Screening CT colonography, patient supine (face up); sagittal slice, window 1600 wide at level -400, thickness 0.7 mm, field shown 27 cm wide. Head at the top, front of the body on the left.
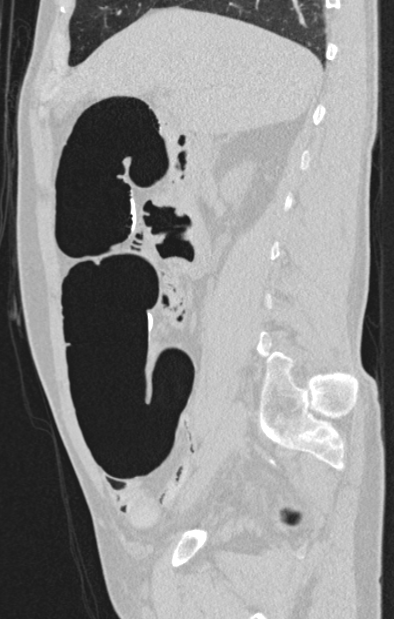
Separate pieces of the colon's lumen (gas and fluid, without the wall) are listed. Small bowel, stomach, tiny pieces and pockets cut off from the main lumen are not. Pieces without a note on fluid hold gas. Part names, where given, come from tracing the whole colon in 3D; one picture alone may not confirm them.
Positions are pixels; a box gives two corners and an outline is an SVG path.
The plane lies 4 cm right of the midline. The open lumen of the colon shows in 2 places.
1. Transverse colon running into the right colic (hepatic) flexure: x1=56 y1=97 x2=167 y2=256; 5.2 cm wide; under 5% fluid, tagged (760 HU), up to 4 mm deep, fluid at x1=130 y1=202 x2=135 y2=232.
2. Stretch from the ascending colon to the cecum: x1=62 y1=255 x2=193 y2=477; 5.6 cm wide; gas, with bright residue at its wall.